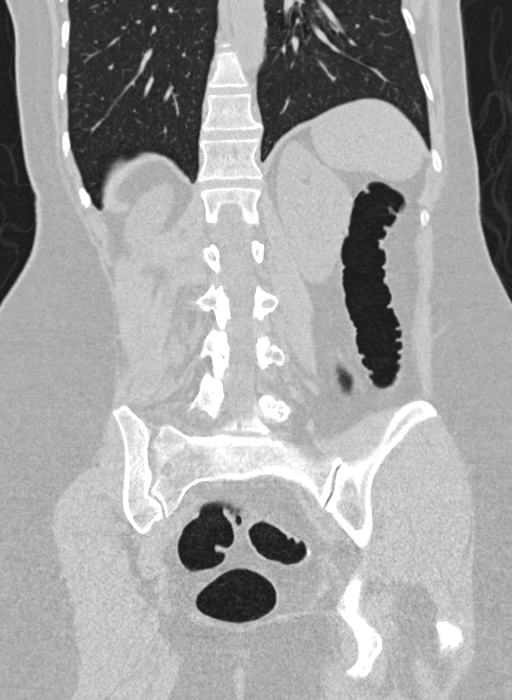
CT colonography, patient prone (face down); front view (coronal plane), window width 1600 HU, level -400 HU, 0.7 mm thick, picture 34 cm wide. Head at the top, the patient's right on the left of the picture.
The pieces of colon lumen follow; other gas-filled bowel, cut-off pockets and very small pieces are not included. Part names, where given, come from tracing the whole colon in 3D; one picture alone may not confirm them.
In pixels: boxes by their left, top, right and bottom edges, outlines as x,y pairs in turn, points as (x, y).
Colon lumen: 4 pieces.
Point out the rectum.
Near the midline, (l=196, t=570, r=275, b=621), 3.4 cm wide, gas-filled, no fluid.
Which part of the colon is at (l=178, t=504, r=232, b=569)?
Sigmoid colon near the rectum, 2.4 cm wide, no fluid.
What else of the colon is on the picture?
Sigmoid colon, near the midline, outline (258,523,271,525,280,531,287,540,292,539,296,545,302,542,305,549,303,556,297,562,292,563,284,563,279,559,264,556,253,544,249,532), 1.9 cm wide, gas-filled, no fluid.
Descending colon running into the left colic (splenic) flexure, on the patient's left, outline (371,183,385,184,403,200,397,211,390,205,386,207,395,217,389,226,382,225,385,234,377,240,377,247,384,253,380,266,384,272,382,282,390,295,385,306,391,308,398,323,394,329,400,331,394,340,400,342,396,351,397,370,386,386,376,385,370,376,374,371,362,362,365,355,359,352,357,328,350,317,343,285,346,266,342,248,350,232,355,200,361,192,370,192), 2.8 cm wide, filled with gas.